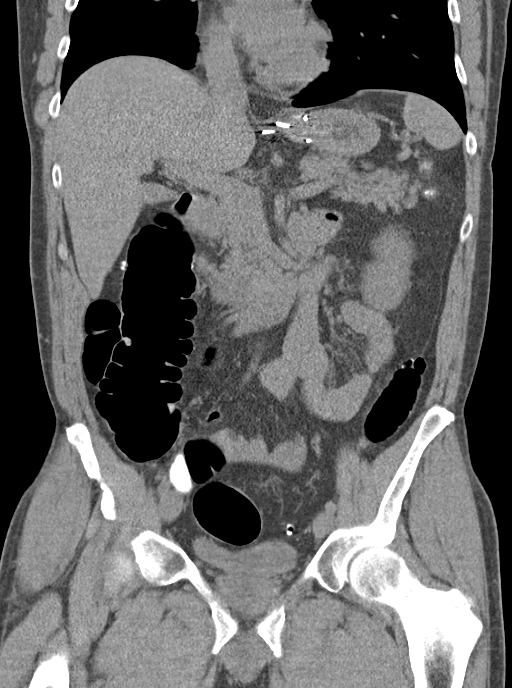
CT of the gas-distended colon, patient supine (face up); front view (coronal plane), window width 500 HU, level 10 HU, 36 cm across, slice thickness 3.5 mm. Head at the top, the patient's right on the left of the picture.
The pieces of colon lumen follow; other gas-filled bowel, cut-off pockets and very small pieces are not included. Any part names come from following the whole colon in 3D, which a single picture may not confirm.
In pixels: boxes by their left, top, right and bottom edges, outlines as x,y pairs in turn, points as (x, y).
The open lumen of the colon shows in 5 places.
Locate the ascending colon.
On the patient's right, outline (149,226,177,230,189,243,194,282,178,299,191,301,195,309,182,319,191,334,176,339,191,344,189,352,180,352,185,362,162,361,180,376,157,381,179,387,177,399,164,403,168,416,178,414,174,440,157,457,136,460,118,444,122,433,103,415,97,396,115,394,100,384,111,379,106,376,111,363,125,366,113,359,116,347,133,345,123,334,124,284,131,244), 4.3 cm wide, no fluid.
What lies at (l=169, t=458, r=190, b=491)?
Cecum, 1.4 cm wide, fluid-filled, almost no gas, tagged (1040 HU).
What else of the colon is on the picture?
Cecum, on the patient's right, (l=185, t=443, r=221, b=480), 1.6 cm wide, gas only.
Sigmoid colon, near the midline, (l=194, t=485, r=259, b=543), 3.3 cm wide, filled with gas.
Sigmoid-descending junction, on the patient's left, outline (401,370,413,371,418,376,410,407,390,433,375,438,366,429,367,420,380,397,387,388,392,386,392,381,396,379,396,375), 2.2 cm wide, filled with gas.